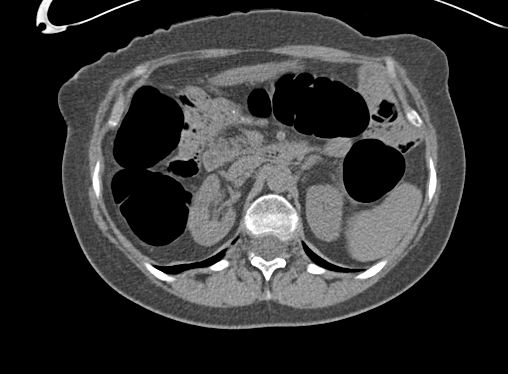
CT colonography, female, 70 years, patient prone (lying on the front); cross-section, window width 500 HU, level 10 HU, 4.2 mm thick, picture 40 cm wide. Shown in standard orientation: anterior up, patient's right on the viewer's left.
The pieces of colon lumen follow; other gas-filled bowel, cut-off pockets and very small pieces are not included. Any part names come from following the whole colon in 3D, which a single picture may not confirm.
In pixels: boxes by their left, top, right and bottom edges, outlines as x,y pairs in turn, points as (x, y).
The slice lies about 10 cm above the top of the iliac crests. 5 separate pieces of colon lumen.
| Part | Side | Place | Width | Content |
| --- | --- | --- | --- | --- |
| ascending colon near the right colic (hepatic) flexure | on the patient's right | (l=113, t=170, r=187, b=244) | 4.1 cm | gas-filled, no fluid |
| transverse colon | on the patient's right | (l=115, t=88, r=182, b=166) | 4.1 cm | no fluid |
| transverse colon | near the midline | (l=250, t=92, r=269, b=113) | 1.5 cm | gas-filled, no fluid |
| transverse colon | on the patient's left | (l=274, t=75, r=368, b=136) | 3.9 cm | gas-filled, no fluid |
| descending colon | on the patient's left | (l=344, t=140, r=403, b=201) | 4.0 cm | gas-filled, no fluid |